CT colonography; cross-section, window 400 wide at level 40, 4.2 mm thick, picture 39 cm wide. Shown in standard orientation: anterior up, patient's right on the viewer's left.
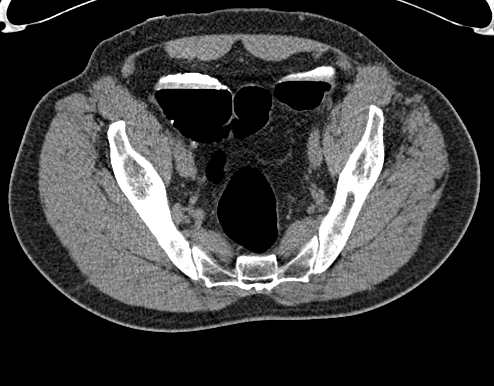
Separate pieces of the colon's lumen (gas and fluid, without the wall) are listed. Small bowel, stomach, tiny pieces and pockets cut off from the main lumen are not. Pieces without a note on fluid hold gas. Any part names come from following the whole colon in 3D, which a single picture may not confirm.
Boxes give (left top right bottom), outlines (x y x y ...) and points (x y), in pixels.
Patient prone: fluid settles along the front wall.
Height: about 10 cm below the top of the iliac crests. 5 separate pieces of colon lumen.
1. Cecum, on the patient's right: (158 72 230 140); 4.6 cm wide; fluid fills about 25%, tagged (600 HU), up to 15 mm deep, fluid at (158 72 226 90).
2. Sigmoid colon, near the midline: (210 162 219 174); 0.6 cm wide.
3. Rectum near the sigmoid colon, near the midline: (218 172 275 249); 4.3 cm wide.
4. Sigmoid colon, near the midline: (234 88 269 134); 2.6 cm wide.
5. Sigmoid colon, on the patient's left: (278 67 330 108); 2.8 cm wide; 35% of it is fluid, contrast-tagged, about 230 HU, up to 13 mm deep, fluid at (283 67 330 83).